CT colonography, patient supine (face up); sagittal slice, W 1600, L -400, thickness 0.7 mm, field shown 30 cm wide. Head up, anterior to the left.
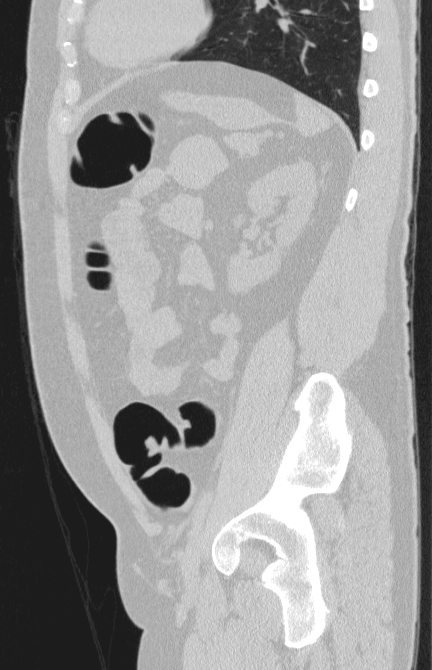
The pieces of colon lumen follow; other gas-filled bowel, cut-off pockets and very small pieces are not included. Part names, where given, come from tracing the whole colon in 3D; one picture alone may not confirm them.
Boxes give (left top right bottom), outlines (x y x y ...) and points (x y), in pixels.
The plane lies 6 cm left of the midline. 5 separate pieces of colon lumen.
Transverse colon at (71 113 151 187): 3.8 cm wide, gas-filled, no fluid. Transverse colon at (87 253 107 266): 0.9 cm wide, no fluid. Transverse colon at (88 271 109 288): 1.2 cm wide, gas only. Sigmoid colon at outline (137 402 158 411 178 435 178 441 170 446 166 435 159 443 153 435 147 436 143 441 146 456 150 458 158 454 160 459 139 479 147 479 163 468 183 474 187 477 189 491 180 505 159 505 149 499 133 479 134 465 125 463 118 454 115 418 121 410): 2.6 cm wide, gas-filled, no fluid. Junction of the sigmoid and descending colon at outline (189 402 199 403 209 410 213 415 214 422 216 421 217 414 220 417 218 429 217 430 215 425 213 434 202 445 186 445 185 431 187 428 191 428 192 425 188 418 182 416 180 408): 1.8 cm wide, fluid fills about 5%, up to 4 mm deep, fluid at (215 414 220 430).